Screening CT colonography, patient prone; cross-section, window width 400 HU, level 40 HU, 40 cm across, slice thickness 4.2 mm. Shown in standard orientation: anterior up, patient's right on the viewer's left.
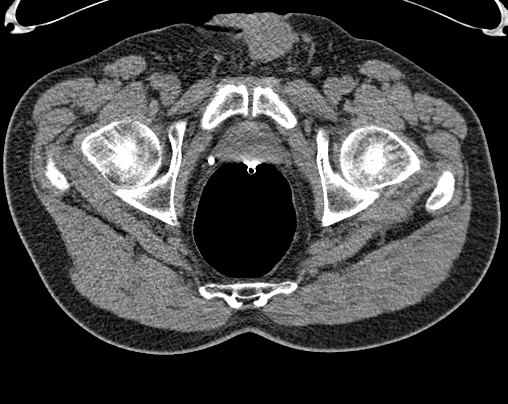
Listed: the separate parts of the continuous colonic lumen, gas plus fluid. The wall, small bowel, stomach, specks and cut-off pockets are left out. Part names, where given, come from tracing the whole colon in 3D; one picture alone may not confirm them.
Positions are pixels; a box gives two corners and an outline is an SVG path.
Height: about 14 cm below the top of the iliac crests. The open lumen of the colon shows in one place.
1. Rectum, across the midline: x1=194 y1=165 x2=294 y2=276; 7.4 cm wide; gas-filled; some tagged residue lies along the wall.
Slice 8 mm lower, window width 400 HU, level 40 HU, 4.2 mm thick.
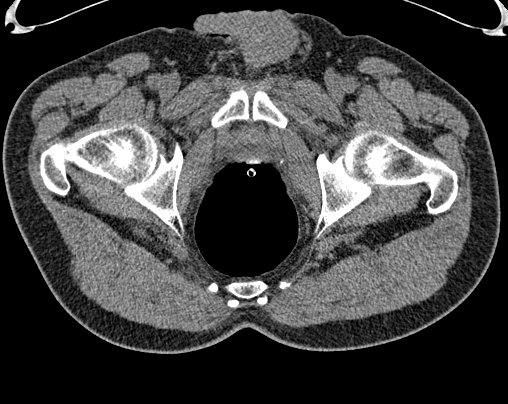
The open lumen of the colon shows in one place.
1. Rectum, across the midline: x1=196 y1=166 x2=296 y2=274; 7.5 cm wide; no fluid.
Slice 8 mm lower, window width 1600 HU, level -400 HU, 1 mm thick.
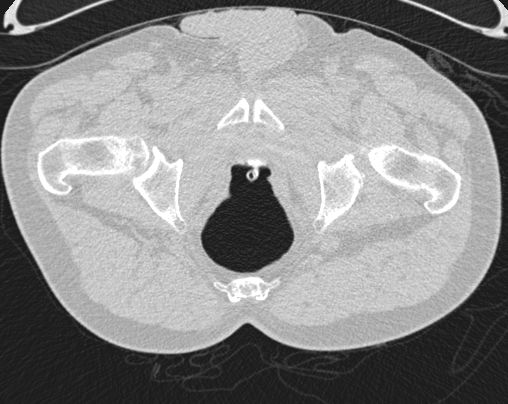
Colon lumen: one piece.
1. Rectum, near the midline: x1=202 y1=166 x2=292 y2=271; 5.9 cm wide; gas, with bright residue at its wall.